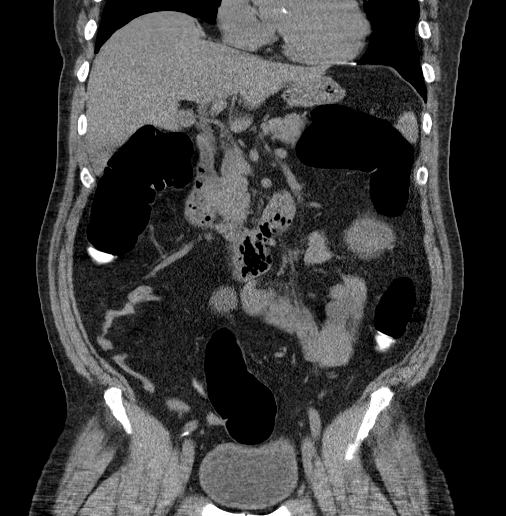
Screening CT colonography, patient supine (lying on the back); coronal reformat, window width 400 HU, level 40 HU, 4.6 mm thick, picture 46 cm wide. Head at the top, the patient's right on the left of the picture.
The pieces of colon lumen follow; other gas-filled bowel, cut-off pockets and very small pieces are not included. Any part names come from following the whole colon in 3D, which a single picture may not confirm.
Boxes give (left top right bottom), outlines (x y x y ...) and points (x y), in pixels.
The open lumen of the colon shows in 4 places.
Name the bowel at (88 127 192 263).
Right colic (hepatic) flexure running into the ascending colon, 5.1 cm wide, a little fluid, tagged (1030 HU), fluid at (88 248 114 262).
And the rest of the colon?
Sigmoid colon near the rectum, near the midline, outline (220 333 229 335 244 370 272 396 275 407 272 427 268 435 257 442 243 442 233 436 227 427 230 416 223 416 211 401 207 351), 4.3 cm wide, gas-filled, no fluid.
Stretch from the descending colon to the transverse colon, on the patient's left, outline (326 106 343 107 387 123 406 143 410 155 408 183 398 211 384 211 373 198 372 176 379 169 377 166 368 170 321 167 302 161 298 143 316 122 313 111), 5.3 cm wide, gas only.
Sigmoid colon near the descending colon, on the patient's left, outline (398 282 404 282 408 285 412 299 410 300 410 308 407 318 402 323 401 331 387 345 382 346 377 335 379 331 376 323 377 313 379 312 377 311 383 299), 2.7 cm wide, about 10% fluid, tagged (290 HU), fluid at (377 329 394 346).